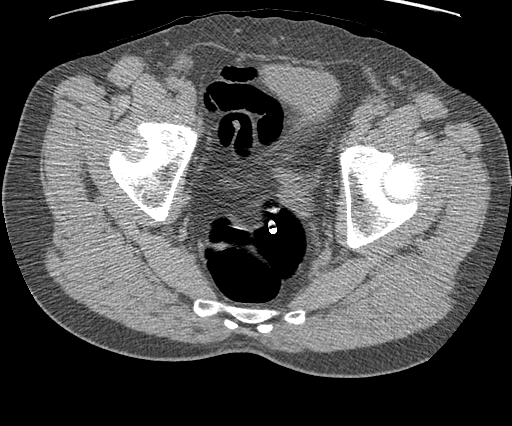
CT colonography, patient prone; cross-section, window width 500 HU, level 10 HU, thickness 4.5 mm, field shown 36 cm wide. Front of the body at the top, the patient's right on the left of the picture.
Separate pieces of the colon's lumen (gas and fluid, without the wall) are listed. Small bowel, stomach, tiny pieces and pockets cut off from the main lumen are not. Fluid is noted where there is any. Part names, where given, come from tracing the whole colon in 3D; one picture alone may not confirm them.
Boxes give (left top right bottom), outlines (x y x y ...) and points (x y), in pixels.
The slice lies about 11 cm below the top of the iliac crests. Colon lumen: 3 pieces.
Rectum, near the midline, at (209 250 278 301): 3.0 cm wide. Colonic loop at (213 227 239 239): 0.7 cm wide. Rectum, near the midline, at outline (281 213 280 216 285 215 297 224 303 240 299 260 288 272 283 272 270 260 260 242 262 241 260 239 261 229 266 227 272 236 278 231 279 227 274 219 278 218 276 216): 2.4 cm wide.